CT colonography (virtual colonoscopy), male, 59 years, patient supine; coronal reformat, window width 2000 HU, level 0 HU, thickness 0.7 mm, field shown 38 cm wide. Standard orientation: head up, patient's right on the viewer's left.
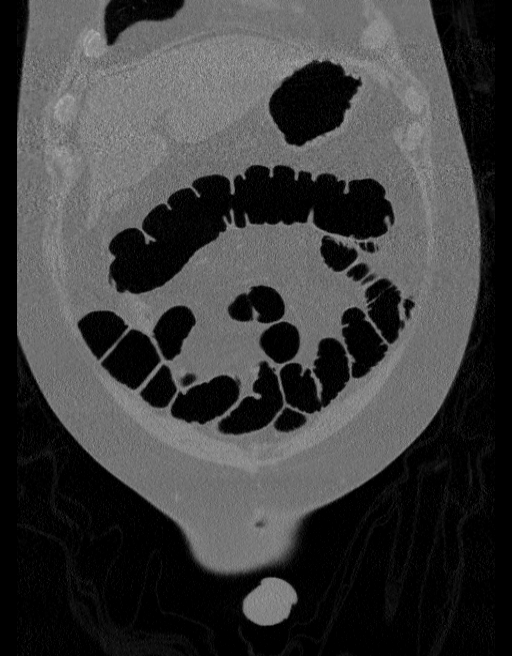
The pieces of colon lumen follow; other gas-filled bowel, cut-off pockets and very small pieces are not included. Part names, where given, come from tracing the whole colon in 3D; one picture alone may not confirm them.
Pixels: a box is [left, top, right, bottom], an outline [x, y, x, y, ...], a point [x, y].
4 separate pieces of colon lumen.
Loop of colon, on the patient's right, at outline [94, 311, 113, 312, 127, 326, 99, 357, 88, 345, 78, 325, 82, 319]: 2.7 cm wide, no fluid. Loop of colon, on the patient's right, at outline [131, 330, 140, 332, 148, 338, 159, 361, 134, 389, 133, 386, 128, 386, 118, 380, 102, 364]: 3.1 cm wide, no fluid. Loop of colon, across the midline, at outline [251, 166, 267, 168, 270, 178, 276, 166, 288, 167, 295, 181, 302, 171, 314, 183, 330, 174, 344, 182, 344, 195, 349, 182, 373, 180, 384, 190, 392, 223, 386, 214, 386, 230, 361, 239, 317, 226, 312, 207, 305, 222, 289, 224, 282, 219, 251, 223, 244, 211, 244, 226, 235, 223, 231, 207, 230, 222, 221, 216, 224, 230, 196, 248, 163, 284, 139, 292, 117, 289, 110, 269, 116, 255, 109, 247, 117, 234, 134, 228, 146, 245, 155, 242, 143, 225, 158, 205, 170, 211, 169, 198, 186, 188, 199, 198, 193, 183, 212, 176, 226, 178, 234, 195, 234, 180, 245, 180]: 3.6 cm wide, gas only. Loop of colon, on the patient's right, at outline [163, 366, 169, 370, 170, 377, 168, 378, 175, 387, 175, 391, 167, 401, 167, 404, 161, 407, 152, 405, 141, 393]: 2.0 cm wide, gas only.